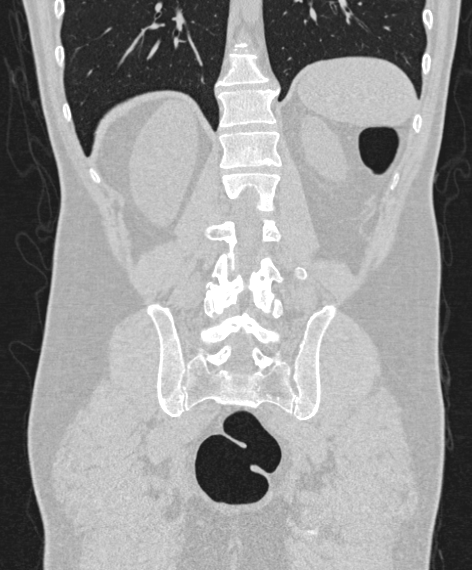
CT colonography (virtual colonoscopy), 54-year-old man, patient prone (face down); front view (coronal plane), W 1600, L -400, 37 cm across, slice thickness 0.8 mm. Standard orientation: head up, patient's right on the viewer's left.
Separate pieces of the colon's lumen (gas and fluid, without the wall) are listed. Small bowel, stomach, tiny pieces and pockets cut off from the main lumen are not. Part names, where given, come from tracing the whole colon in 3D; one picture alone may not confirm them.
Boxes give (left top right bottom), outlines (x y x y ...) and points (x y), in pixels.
2 separate pieces of colon lumen.
Loop of colon, near the midline, at (195 411 280 504): 4.2 cm wide, no fluid. Loop of colon, on the patient's left, at (359 128 397 173): 2.8 cm wide, gas-filled, no fluid.